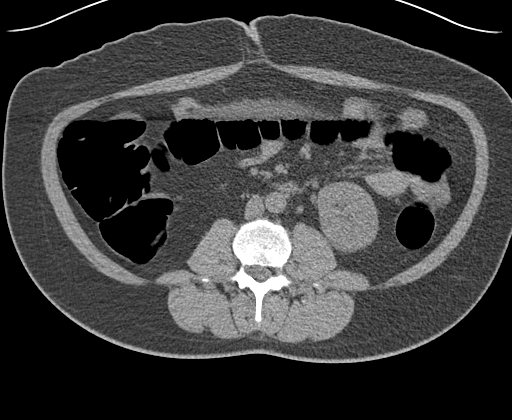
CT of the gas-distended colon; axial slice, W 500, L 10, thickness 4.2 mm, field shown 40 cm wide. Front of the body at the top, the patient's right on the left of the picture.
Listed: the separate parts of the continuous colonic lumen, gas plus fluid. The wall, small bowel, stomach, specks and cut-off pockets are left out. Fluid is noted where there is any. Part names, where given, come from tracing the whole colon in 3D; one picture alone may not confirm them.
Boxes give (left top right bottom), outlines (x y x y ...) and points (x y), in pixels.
Patient prone: fluid settles along the front wall.
The slice lies about 4 cm above the iliac crests. 7 separate pieces of colon lumen.
1. Cecum near the ascending colon, on the patient's right: (58 113 148 220); 4.5 cm wide; a trace of fluid.
2. Ascending colon, on the patient's right: outline (150 200 169 201 170 211 160 213 165 217 161 220 163 225 146 243 145 248 151 256 144 261 135 261 108 241 100 224 107 221 113 229 116 216 128 208 141 208 144 206 142 201); 3.0 cm wide.
3. Transverse colon, on the patient's right: (155 154 165 165); 0.5 cm wide.
4. Transverse colon, across the midline: outline (249 101 322 107 341 120 334 123 337 129 325 140 313 137 313 121 303 122 302 130 292 136 278 121 277 134 270 137 262 133 259 121 253 120 259 140 241 147 233 138 234 146 230 147 223 142 216 119 211 124 218 145 209 156 189 163 181 152 176 156 170 149 166 134 176 120 206 107); 3.3 cm wide; 45% of it is fluid, untagged (0 HU), up to 20 mm deep, fluid at (176 101 341 125).
5. Transverse colon, on the patient's left: (343 121 365 136); 0.8 cm wide.
6. Transverse colon, on the patient's left: (395 139 447 178); 2.2 cm wide.
7. Descending colon, on the patient's left: (397 208 432 247); 2.7 cm wide.